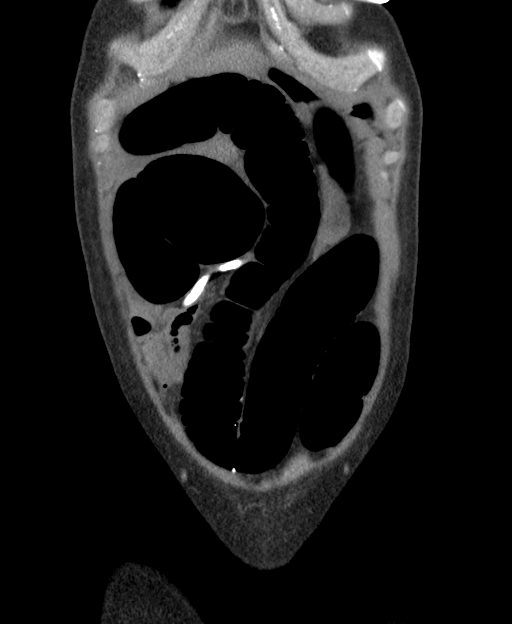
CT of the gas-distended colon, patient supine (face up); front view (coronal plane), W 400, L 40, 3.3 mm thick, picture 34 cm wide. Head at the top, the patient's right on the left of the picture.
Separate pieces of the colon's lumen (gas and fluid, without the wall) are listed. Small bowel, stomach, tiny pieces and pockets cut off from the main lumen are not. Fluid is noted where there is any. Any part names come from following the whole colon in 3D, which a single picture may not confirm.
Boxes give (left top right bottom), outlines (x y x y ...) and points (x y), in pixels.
The open lumen of the colon shows in 7 places.
1. Cecum near the ascending colon, on the patient's right: (115 156 262 301); 5.8 cm wide; gas, with bright residue at its wall.
2. Transverse colon running into the right colic (hepatic) flexure, across the midline: outline (221 75 237 75 246 83 256 81 282 97 282 104 301 130 298 140 306 148 304 157 313 178 316 219 307 245 293 267 254 304 237 301 229 292 235 277 247 266 271 268 258 257 257 251 266 230 270 226 280 228 270 219 269 208 285 203 268 201 247 171 247 153 262 141 241 146 233 138 236 128 223 130 219 123 204 138 157 150 133 150 123 139 128 119 138 109 182 85); 3.8 cm wide.
3. Transverse colon, across the midline: outline (355 237 368 238 374 248 371 290 352 320 335 335 326 333 331 341 309 375 286 448 272 464 259 469 243 469 212 458 191 436 192 425 186 424 181 409 182 401 187 399 183 393 186 376 198 348 204 343 220 344 241 353 240 394 231 401 239 405 238 416 232 422 233 438 238 442 243 436 254 361 268 327 283 307 283 300 313 265); 4.3 cm wide.
4. Transverse colon, near the midline: (209 326 243 343); 1.0 cm wide.
5. Transverse colon, near the midline: (216 304 245 327); 1.4 cm wide.
6. Sigmoid colon near the descending colon, on the patient's left: outline (357 325 369 326 375 333 371 380 365 391 359 389 359 396 354 397 359 406 351 425 335 441 311 447 302 433 309 394 329 350 343 333); 3.3 cm wide.
7. Transverse colon near the left colic (splenic) flexure, on the patient's left: outline (327 118 337 125 345 142 345 168 341 172 338 171 337 165 329 157 322 146 320 129 324 120); 1.5 cm wide.